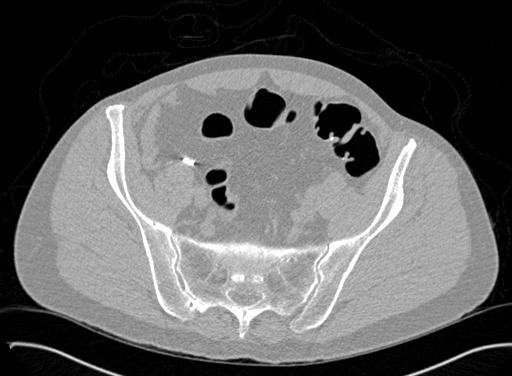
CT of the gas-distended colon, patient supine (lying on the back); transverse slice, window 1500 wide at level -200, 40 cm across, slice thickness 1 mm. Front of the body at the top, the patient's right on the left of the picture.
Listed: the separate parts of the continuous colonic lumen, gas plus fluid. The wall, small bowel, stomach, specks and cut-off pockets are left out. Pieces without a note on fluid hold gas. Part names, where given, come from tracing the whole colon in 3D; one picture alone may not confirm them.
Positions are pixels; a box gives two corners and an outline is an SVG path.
Level: about 8 cm below the iliac crests. 3 separate pieces of colon lumen.
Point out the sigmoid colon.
Near the midline, x1=245 y1=89 x2=284 y2=126, 2.2 cm wide; on the patient's left, x1=316 y1=104 x2=360 y2=138, 2.2 cm wide; sigmoid colon near the descending colon, on the patient's left, outline M360 128V135H364L368 132L373 138L378 161L363 173L352 175L348 172L346 163L354 161L355 158L349 156L350 152L348 150H346L342 156L338 155L335 151L337 145L334 144L343 145L347 143Z, 2.0 cm wide.